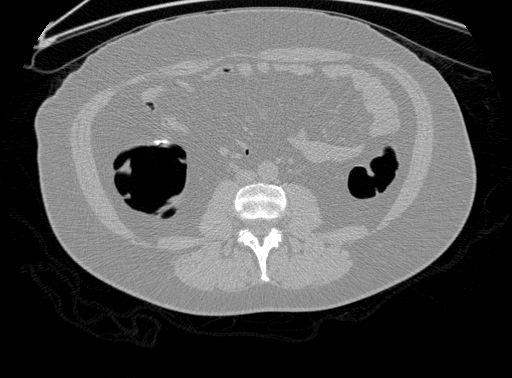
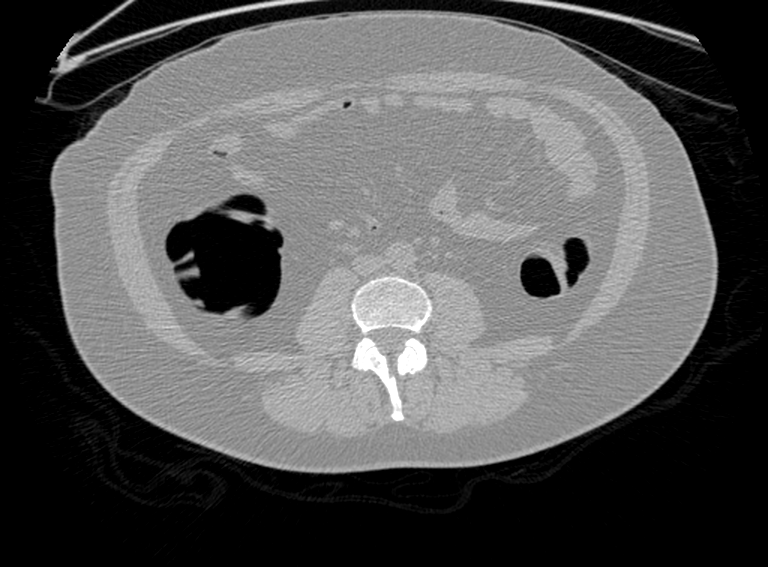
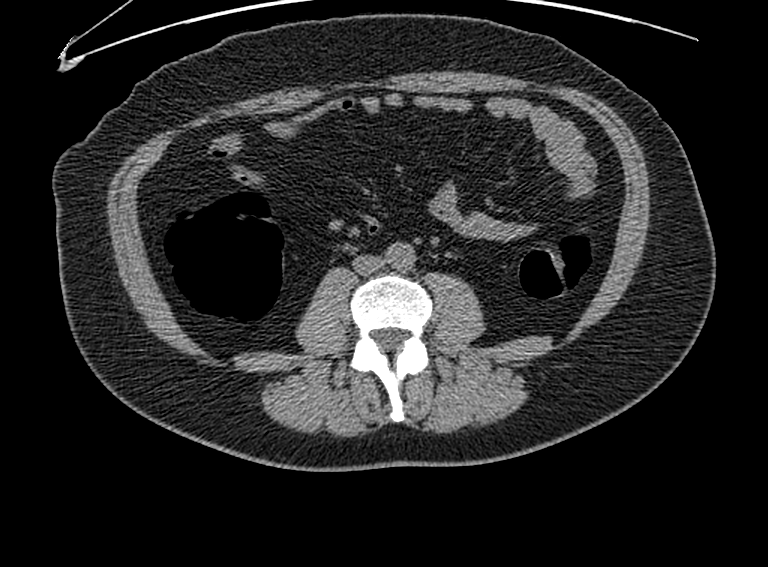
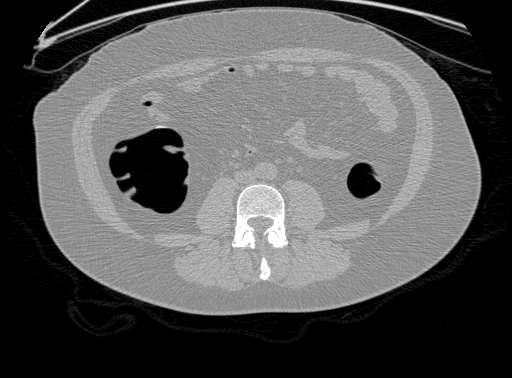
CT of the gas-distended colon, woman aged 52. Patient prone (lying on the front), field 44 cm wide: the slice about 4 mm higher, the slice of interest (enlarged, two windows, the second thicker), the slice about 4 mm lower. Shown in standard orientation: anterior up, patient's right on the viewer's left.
Level: about 3 cm above the top of the iliac crests.
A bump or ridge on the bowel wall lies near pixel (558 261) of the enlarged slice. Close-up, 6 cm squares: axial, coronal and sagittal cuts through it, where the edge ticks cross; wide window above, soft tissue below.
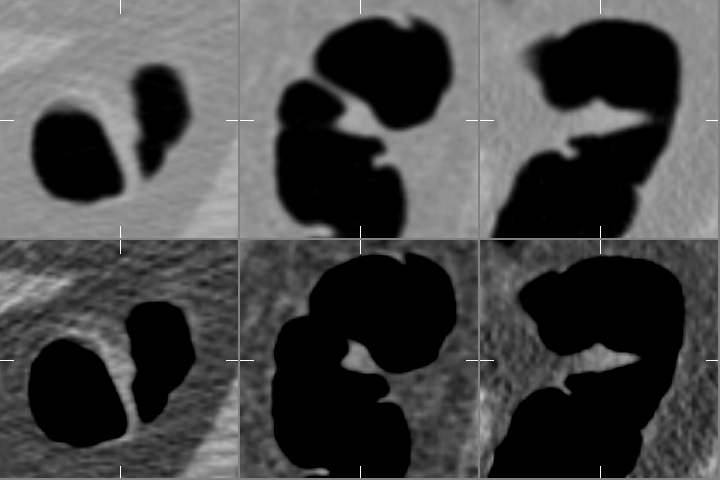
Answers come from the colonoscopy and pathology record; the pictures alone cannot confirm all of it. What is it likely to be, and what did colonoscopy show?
No polyp was recorded on CT colonography or optical colonoscopy, so a look-alike is likely.